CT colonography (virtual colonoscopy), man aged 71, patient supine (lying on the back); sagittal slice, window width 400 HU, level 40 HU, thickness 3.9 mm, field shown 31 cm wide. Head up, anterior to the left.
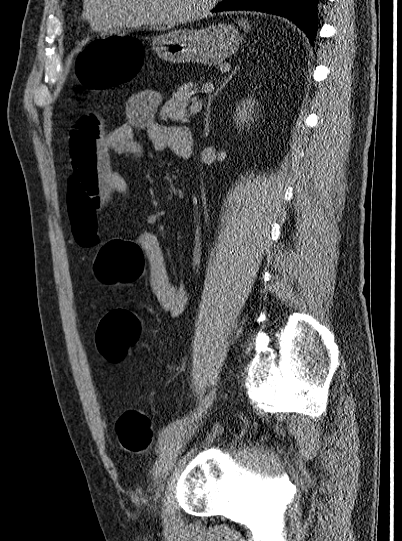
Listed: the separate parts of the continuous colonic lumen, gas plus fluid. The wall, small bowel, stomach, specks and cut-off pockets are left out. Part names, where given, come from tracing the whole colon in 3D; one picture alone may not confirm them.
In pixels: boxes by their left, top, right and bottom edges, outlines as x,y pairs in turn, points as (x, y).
The plane lies 5 cm left of the midline. The open lumen of the colon shows in 4 places.
Left colic (splenic) flexure running into the transverse colon at (l=77, t=37, r=141, b=87): 3.6 cm wide, no fluid. Sigmoid colon at (l=95, t=241, r=142, b=281): 2.8 cm wide, no fluid. Sigmoid colon at (l=96, t=310, r=139, b=358): 2.4 cm wide, gas-filled, no fluid. Sigmoid colon at (l=117, t=413, r=149, b=449): 2.0 cm wide, filled with gas.